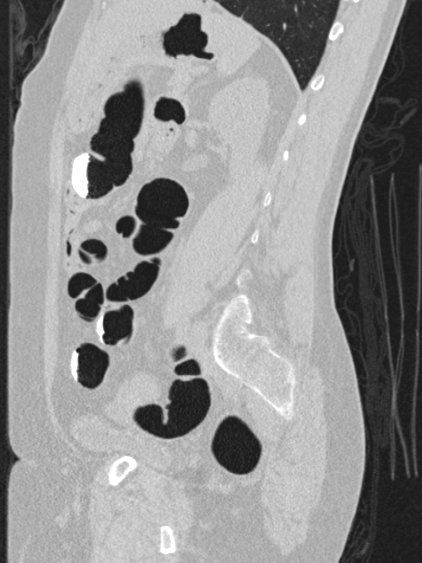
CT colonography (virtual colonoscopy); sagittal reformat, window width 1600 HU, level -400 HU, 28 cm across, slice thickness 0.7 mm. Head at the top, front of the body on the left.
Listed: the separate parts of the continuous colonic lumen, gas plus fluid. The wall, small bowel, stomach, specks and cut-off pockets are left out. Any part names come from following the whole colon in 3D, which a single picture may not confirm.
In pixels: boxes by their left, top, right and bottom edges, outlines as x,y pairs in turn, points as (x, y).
Patient prone (lying on the front): fluid settles along the front wall.
The plane lies 4 cm left of the midline. The open lumen of the colon shows in 7 places.
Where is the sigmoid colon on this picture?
(l=72, t=344, r=107, b=387), 2.3 cm wide, fluid fills about 15%, contrast-tagged, about 790 HU, up to 5 mm deep, fluid at (l=72, t=351, r=79, b=379); (l=97, t=305, r=132, b=343), 2.0 cm wide, 15% of it is fluid, tagged bright, near 910 HU, up to 5 mm deep, fluid at (l=97, t=316, r=104, b=335); (l=134, t=179, r=187, b=253), 2.9 cm wide, gas-filled, no fluid; outline (194,378,200,378,206,383,209,396,208,408,198,424,183,434,168,438,149,432,139,424,135,417,137,410,154,405,161,409,161,422,166,425,169,419,167,406,172,401,170,391,173,383,177,380,189,382), 2.5 cm wide, filled with gas; (l=175, t=360, r=199, b=374), 0.9 cm wide, no fluid.
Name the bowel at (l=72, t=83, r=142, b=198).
Transverse colon, 2.5 cm wide, 15% of it is fluid, tagged bright, near 920 HU, up to 13 mm deep, fluid at (l=72, t=157, r=90, b=195).
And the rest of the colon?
Rectum, (l=212, t=418, r=260, b=473), 2.9 cm wide, gas-filled, no fluid.